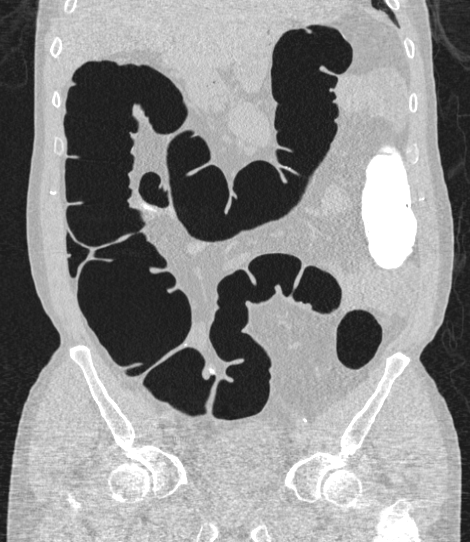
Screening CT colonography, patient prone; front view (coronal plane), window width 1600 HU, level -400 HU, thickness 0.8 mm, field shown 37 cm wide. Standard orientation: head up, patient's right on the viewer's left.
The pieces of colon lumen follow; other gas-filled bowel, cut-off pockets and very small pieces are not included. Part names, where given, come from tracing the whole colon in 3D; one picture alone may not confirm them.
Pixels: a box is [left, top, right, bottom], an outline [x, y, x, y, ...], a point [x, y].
Colon lumen: 7 pieces.
| Part | Side | Place | Width | Content |
| --- | --- | --- | --- | --- |
| loop of colon | on the patient's right | outline [105, 60, 158, 72, 178, 90, 186, 110, 176, 129, 162, 133, 139, 102, 131, 107, 137, 128, 128, 132, 132, 163, 126, 202, 143, 222, 135, 233, 165, 261, 148, 271, 169, 273, 174, 284, 166, 292, 182, 292, 190, 310, 182, 341, 134, 375, 127, 371, 144, 364, 120, 365, 113, 359, 80, 307, 78, 285, 87, 262, 114, 259, 95, 256, 97, 250, 135, 233, 88, 245, 76, 238, 67, 219, 69, 206, 84, 203, 66, 197, 66, 161, 80, 157, 68, 154, 68, 92, 86, 62] | 6.5 cm | no fluid |
| loop of colon | on the patient's right | outline [184, 348, 195, 349, 203, 359, 200, 374, 204, 380, 214, 376, 203, 405, 203, 413, 192, 415, 178, 409, 155, 397, 144, 384, 152, 369] | 3.7 cm | filled with gas |
| loop of colon | across the midline | outline [311, 26, 336, 30, 351, 48, 343, 72, 318, 67, 336, 78, 328, 88, 337, 116, 327, 151, 283, 215, 225, 239, 196, 238, 174, 206, 167, 163, 171, 141, 190, 131, 191, 138, 205, 142, 209, 159, 185, 175, 218, 168, 228, 192, 225, 215, 238, 198, 234, 180, 250, 163, 270, 164, 284, 184, 282, 169, 300, 176, 277, 156, 278, 150, 293, 151, 277, 139, 279, 103, 271, 70, 280, 38, 292, 30, 311, 34] | 4.5 cm | filled with gas |
| loop of colon | near the midline | outline [267, 254, 286, 254, 300, 261, 290, 293, 285, 295, 277, 283, 268, 298, 244, 301, 247, 320, 240, 332, 262, 348, 270, 363, 267, 399, 254, 414, 232, 419, 217, 417, 213, 407, 218, 384, 222, 380, 232, 383, 234, 378, 226, 373, 227, 368, 245, 361, 242, 357, 222, 359, 211, 341, 211, 327, 220, 308, 218, 285, 237, 270, 243, 270, 256, 286, 249, 264] | 3.0 cm | no fluid |
| loop of colon | on the patient's left | [293, 266, 340, 313] | 2.6 cm | gas only |
| loop of colon | on the patient's left | [337, 310, 381, 368] | 3.3 cm | no fluid |
| loop of colon | on the patient's left | [362, 148, 416, 267] | 3.9 cm | filled with fluid, contrast-tagged, about 780 HU |